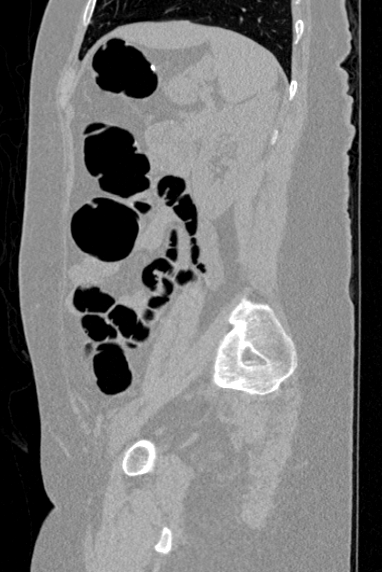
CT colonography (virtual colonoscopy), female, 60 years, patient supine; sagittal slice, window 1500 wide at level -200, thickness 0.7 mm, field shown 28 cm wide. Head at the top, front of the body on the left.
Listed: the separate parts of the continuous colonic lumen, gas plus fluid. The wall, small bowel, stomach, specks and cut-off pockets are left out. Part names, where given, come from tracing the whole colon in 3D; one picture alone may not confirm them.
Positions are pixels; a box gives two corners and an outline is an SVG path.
The plane lies 6 cm left of the midline. Colon lumen: 6 pieces.
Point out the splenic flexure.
x1=93 y1=39 x2=156 y2=97, 3.3 cm wide, no fluid.
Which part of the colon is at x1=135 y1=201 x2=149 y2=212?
Transverse colon, 0.6 cm wide, no fluid.
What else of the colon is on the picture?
Transverse colon, x1=71 y1=198 x2=137 y2=261, 4.0 cm wide, gas only.
Transverse colon, x1=85 y1=124 x2=104 y2=133, 0.4 cm wide, no fluid.
Transverse colon, x1=85 y1=127 x2=149 y2=197, 3.2 cm wide, filled with gas.
Sigmoid colon near the descending colon, x1=94 y1=344 x2=130 y2=393, 2.4 cm wide, filled with gas.